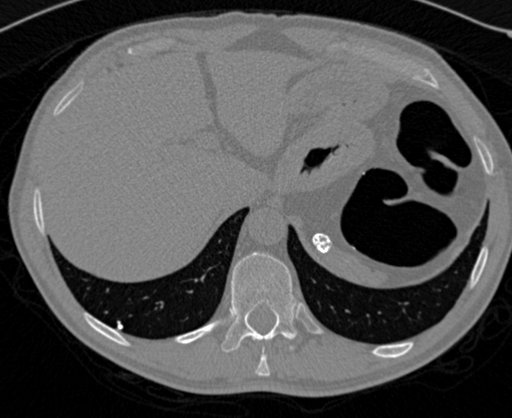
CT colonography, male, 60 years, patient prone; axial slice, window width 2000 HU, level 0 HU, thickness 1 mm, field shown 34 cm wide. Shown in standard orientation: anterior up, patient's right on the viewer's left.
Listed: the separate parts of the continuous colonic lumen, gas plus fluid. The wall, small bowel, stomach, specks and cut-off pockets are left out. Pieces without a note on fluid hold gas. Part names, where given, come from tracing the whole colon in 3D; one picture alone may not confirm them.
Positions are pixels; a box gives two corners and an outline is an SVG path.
The slice lies about 18 cm above the top of the iliac crests. 2 separate pieces of colon lumen.
| Part | Side | Place | Width |
| --- | --- | --- | --- |
| descending colon running into the splenic flexure | on the patient's left | outline M371 169L393 172L406 186L400 197L383 198L385 205L414 201L437 210L451 221L455 235L446 246L420 264L394 265L370 257L346 239L341 227L344 207L359 180Z | 4.2 cm |
| splenic flexure running into the transverse colon | on the patient's left | outline M421 101L443 110L469 149L470 159L465 166L432 148L426 149L431 160L456 173L454 185L447 193L431 188L424 180L426 169L408 161L397 145L403 110Z | 3.1 cm |